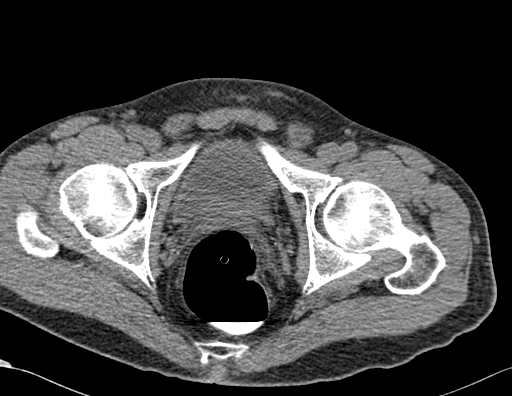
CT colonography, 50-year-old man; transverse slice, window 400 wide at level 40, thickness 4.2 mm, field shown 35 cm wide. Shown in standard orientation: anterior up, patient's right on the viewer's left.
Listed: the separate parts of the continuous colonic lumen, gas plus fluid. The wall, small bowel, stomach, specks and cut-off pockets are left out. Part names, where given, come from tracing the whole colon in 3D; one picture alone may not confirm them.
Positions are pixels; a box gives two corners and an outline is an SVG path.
The fluid lies against the posterior wall of the bowel, so the patient is supine (lying on the back).
Height: about 14 cm below the iliac crests. One piece of colon lumen.
Rectum, near the midline, at x1=184 y1=234 x2=266 y2=333: 4.1 cm wide, about 10% fluid, tagged bright, near 930 HU, up to 10 mm deep, fluid at x1=207 y1=319 x2=261 y2=333.